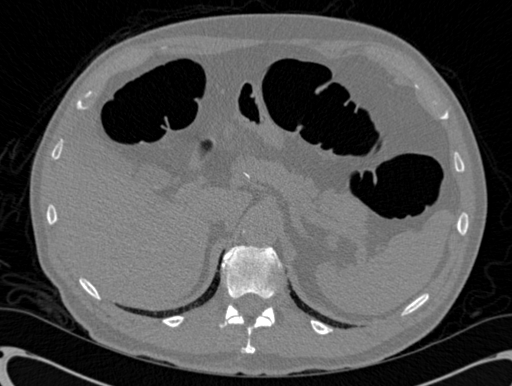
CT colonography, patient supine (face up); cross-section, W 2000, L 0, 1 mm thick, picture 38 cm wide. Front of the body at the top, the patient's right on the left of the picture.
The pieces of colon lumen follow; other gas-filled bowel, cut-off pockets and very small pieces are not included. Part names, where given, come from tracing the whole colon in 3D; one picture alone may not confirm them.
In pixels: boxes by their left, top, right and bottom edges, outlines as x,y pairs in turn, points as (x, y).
Level: about 17 cm above the top of the iliac crests. 3 separate pieces of colon lumen.
| Part | Side | Place | Width | Content |
| --- | --- | --- | --- | --- |
| colonic loop | on the patient's right | (l=101, t=59, r=204, b=143) | 4.0 cm | gas-filled, no fluid |
| colonic loop | on the patient's left | outline (284,59,326,67,330,78,313,92,318,95,332,83,339,84,349,96,342,105,352,102,355,114,358,109,366,112,378,135,366,153,336,153,332,147,323,148,320,141,306,140,300,133,304,127,301,123,288,130,274,121,262,85,270,67) | 3.8 cm | gas-filled, no fluid |
| colonic loop | on the patient's left | (l=350, t=154, r=442, b=218) | 4.2 cm | filled with gas |